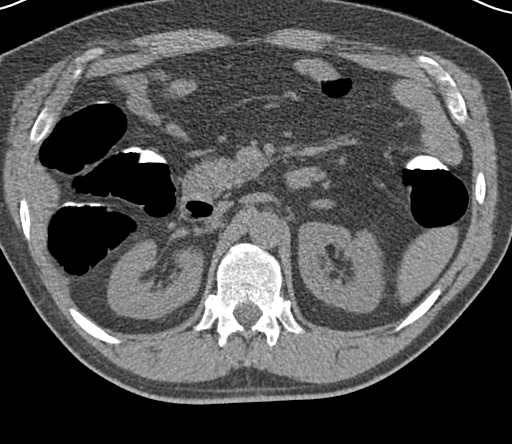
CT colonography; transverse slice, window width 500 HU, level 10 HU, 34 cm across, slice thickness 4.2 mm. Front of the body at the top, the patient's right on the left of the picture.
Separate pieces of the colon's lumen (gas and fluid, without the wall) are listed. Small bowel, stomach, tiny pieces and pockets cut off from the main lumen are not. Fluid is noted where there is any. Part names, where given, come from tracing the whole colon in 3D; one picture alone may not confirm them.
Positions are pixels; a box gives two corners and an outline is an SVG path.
Patient prone: fluid settles along the anterior wall.
Height: about 14 cm above the top of the iliac crests. The open lumen of the colon shows in 4 places.
1. Transverse colon, on the patient's right: outline M100 105L112 106L124 117L122 133L106 151L93 160H85L75 171L61 169L57 164H45L41 159V149L46 148L44 142L52 136L59 123L84 109Z; 3.2 cm wide.
2. Ascending colon near the hepatic flexure, on the patient's right: outline M67 202L97 204L99 213L105 219L109 214H119L125 218L126 235L114 246L108 244L104 248V255L96 262L89 259L86 269L80 273L68 271L51 247V224L53 221L60 240L64 226L59 215Z; 3.1 cm wide; fluid fills about 5%, contrast-tagged, about 200 HU, up to 5 mm deep, fluid at x1=63 y1=202 x2=97 y2=208.
3. Transverse colon near the hepatic flexure, on the patient's right: outline M126 149L153 152L163 159L173 188L167 198L172 199V204L163 214H153L147 209L157 201L136 202L113 194L112 187L104 195L92 193L90 189L77 190L79 180L109 159L125 156Z; 3.5 cm wide; about 10% fluid, tagged bright, near 610 HU, up to 11 mm deep, fluid at x1=124 y1=149 x2=164 y2=164.
4. Descending colon, on the patient's left: x1=407 y1=157 x2=466 y2=225; 3.4 cm wide; about 15% fluid, tagged bright, near 940 HU, up to 11 mm deep, fluid at x1=407 y1=157 x2=446 y2=172.
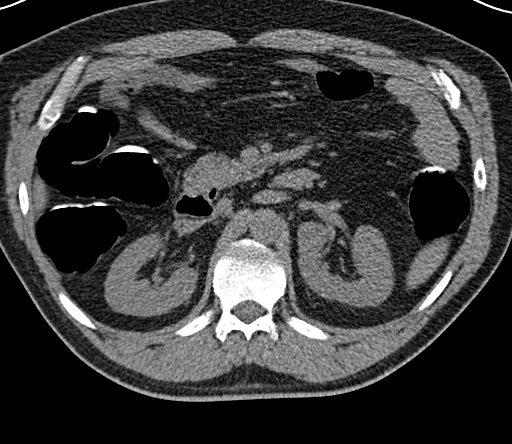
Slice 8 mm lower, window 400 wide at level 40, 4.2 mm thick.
Colon lumen: 3 pieces.
1. Transverse colon near the hepatic flexure, on the patient's right: outline M82 113L95 118L106 141L93 155L71 158L66 164L80 168L95 161L93 168L98 170L118 149L141 148L149 156L148 166L157 168L164 182L165 197L161 201L139 202L114 194L98 196L77 191L72 195L41 173L42 159L38 153L43 141L55 128L69 125Z; 3.1 cm wide; a little fluid, tagged bright, near 600 HU, up to 5 mm deep, fluid at x1=116 y1=147 x2=146 y2=154.
2. Ascending colon near the hepatic flexure, on the patient's right: x1=38 y1=203 x2=119 y2=270; 3.4 cm wide; a little fluid, tagged (270 HU), up to 4 mm deep, fluid at x1=55 y1=205 x2=70 y2=210.
3. Descending colon, on the patient's left: x1=411 y1=176 x2=468 y2=231; 3.4 cm wide.
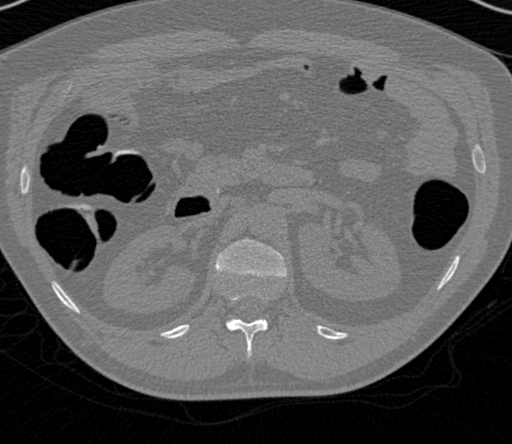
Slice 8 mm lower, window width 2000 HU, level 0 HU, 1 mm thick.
The open lumen of the colon shows in 4 places.
1. Ascending colon, on the patient's right: x1=36 y1=209 x2=95 y2=270; 3.2 cm wide.
2. Transverse colon near the hepatic flexure, on the patient's right: outline M86 115L103 120L106 137L83 157L110 153L108 163L112 164L117 160V151H135L151 175L146 187L154 185L144 199L136 201L142 192L128 201L101 192L71 195L45 181L40 166L42 155L50 146L61 143L72 124Z; 3.0 cm wide; under 5% fluid, tagged (480 HU), up to 5 mm deep, fluid at x1=115 y1=150 x2=135 y2=157.
3. Ascending colon near the hepatic flexure, on the patient's right: x1=96 y1=210 x2=115 y2=240; 1.2 cm wide.
4. Descending colon, on the patient's left: x1=413 y1=180 x2=467 y2=249; 3.4 cm wide.